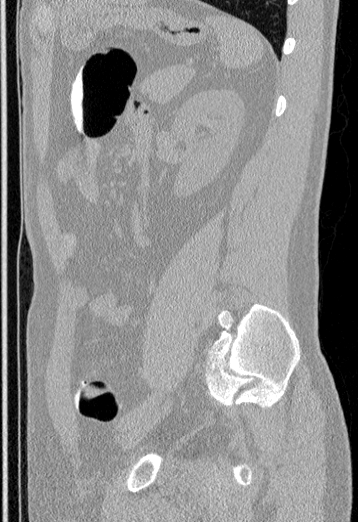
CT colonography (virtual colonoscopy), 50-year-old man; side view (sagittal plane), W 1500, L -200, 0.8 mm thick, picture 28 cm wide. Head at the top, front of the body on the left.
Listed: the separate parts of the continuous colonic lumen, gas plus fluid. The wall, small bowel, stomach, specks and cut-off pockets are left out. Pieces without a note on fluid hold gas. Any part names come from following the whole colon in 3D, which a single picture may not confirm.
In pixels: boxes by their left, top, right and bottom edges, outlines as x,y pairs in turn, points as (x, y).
The fluid lies against the anterior wall of the bowel, so the patient is prone (face down).
The plane lies 5 cm left of the midline. The open lumen of the colon shows in 2 places.
Transverse colon at (l=71, t=49, r=136, b=136): 4.2 cm wide, about 15% fluid, contrast-tagged, about 670 HU, up to 11 mm deep, fluid at (l=71, t=73, r=84, b=132). Sigmoid colon at outline (77,389,79,389,79,397,84,400,90,400,105,393,110,393,116,406,115,415,111,419,104,421,82,414,80,408,76,407,75,403,75,391): 1.9 cm wide, fluid fills about 10%, tagged (500 HU), up to 5 mm deep, fluid at (l=75, t=389, r=81, b=404).